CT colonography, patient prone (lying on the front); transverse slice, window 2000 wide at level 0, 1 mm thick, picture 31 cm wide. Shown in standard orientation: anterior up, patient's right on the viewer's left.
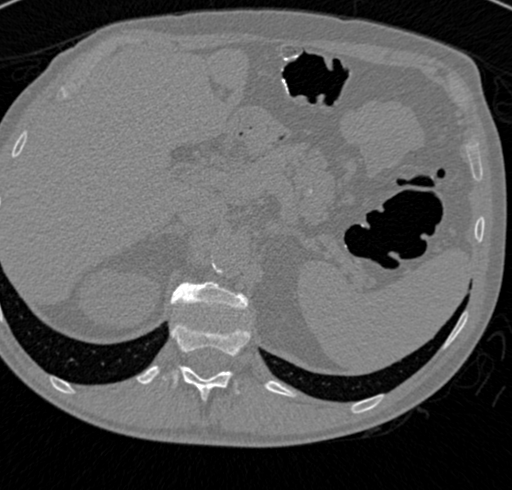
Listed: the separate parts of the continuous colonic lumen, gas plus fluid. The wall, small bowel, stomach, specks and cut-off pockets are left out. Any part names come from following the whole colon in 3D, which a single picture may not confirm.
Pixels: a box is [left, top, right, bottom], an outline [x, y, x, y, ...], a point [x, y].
Height: about 11 cm above the top of the iliac crests. 3 separate pieces of colon lumen.
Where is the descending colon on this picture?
On the patient's left, outline [403, 191, 431, 193, 441, 206, 440, 219, 432, 233, 419, 235, 425, 242, 423, 252, 405, 258, 389, 250, 386, 255, 397, 262, 394, 267, 385, 267, 370, 257, 351, 252, 345, 242, 347, 230, 354, 225, 369, 230, 367, 214, 382, 213, 384, 203], 2.8 cm wide, gas-filled, no fluid; descending colon running into the left colic (splenic) flexure, on the patient's left, [397, 177, 433, 185], 0.6 cm wide, no fluid.
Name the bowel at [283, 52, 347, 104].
Transverse colon, 2.3 cm wide, gas, with bright residue at its wall.
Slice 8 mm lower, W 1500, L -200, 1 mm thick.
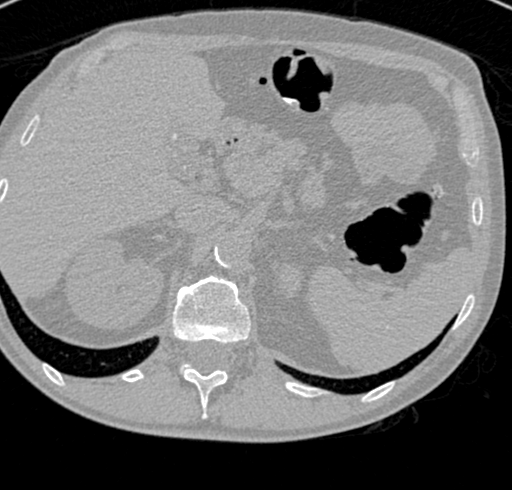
The open lumen of the colon shows in 2 places.
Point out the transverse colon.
On the patient's left, outline [285, 57, 290, 58, 284, 77, 287, 81, 297, 73, 299, 62, 305, 58, 311, 58, 323, 76, 330, 75, 329, 90, 321, 90, 317, 93, 319, 105, 316, 110, 303, 109, 297, 98, 282, 95, 277, 88, 273, 78, 274, 65, 280, 58], 1.8 cm wide, gas-filled; some tagged residue lies along the wall.
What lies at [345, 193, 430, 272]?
Descending colon near the left colic (splenic) flexure, 2.9 cm wide, no fluid.
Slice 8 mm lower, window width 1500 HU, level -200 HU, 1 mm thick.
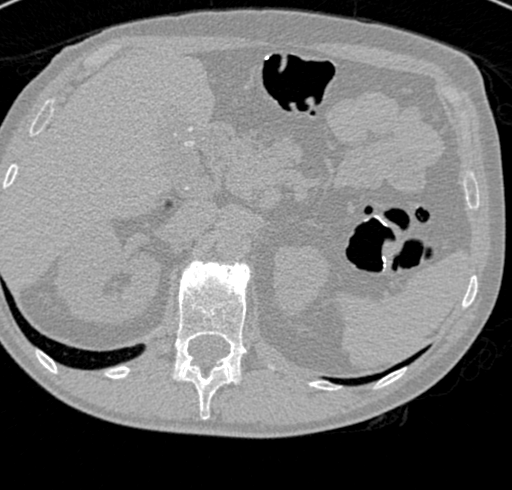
The open lumen of the colon shows in 4 places.
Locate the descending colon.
On the patient's left, outline [372, 218, 388, 228, 393, 235, 393, 238, 385, 237, 382, 241, 380, 246, 381, 269, 377, 271, 358, 267, 348, 258, 346, 250, 356, 228], 1.9 cm wide, gas, with bright residue at its wall; on the patient's left, [385, 209, 408, 228], 0.8 cm wide, no fluid; on the patient's left, outline [411, 240, 419, 242, 422, 246, 418, 263, 409, 267, 403, 267, 398, 264, 394, 269, 394, 259, 400, 254, 405, 243], 1.2 cm wide, filled with gas.
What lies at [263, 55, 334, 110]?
Transverse colon, 2.2 cm wide, no fluid.